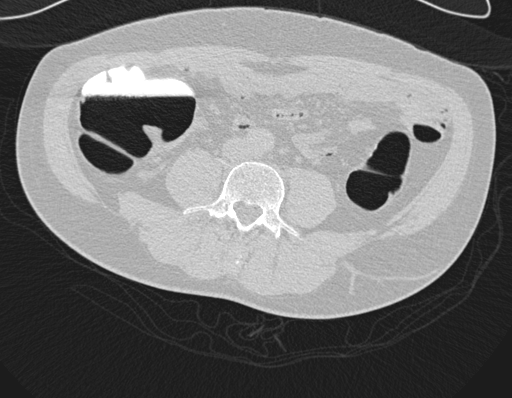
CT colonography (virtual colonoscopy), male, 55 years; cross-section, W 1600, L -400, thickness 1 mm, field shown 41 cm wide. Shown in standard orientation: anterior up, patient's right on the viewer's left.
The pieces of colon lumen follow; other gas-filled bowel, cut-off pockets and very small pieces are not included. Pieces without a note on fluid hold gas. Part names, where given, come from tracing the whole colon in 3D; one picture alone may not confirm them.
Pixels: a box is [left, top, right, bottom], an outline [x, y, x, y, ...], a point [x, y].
Patient prone (face down): fluid settles along the front wall.
Level: at the top of the iliac crests. 3 separate pieces of colon lumen.
Ascending colon, on the patient's right, at outline [82, 135, 86, 135, 130, 159, 132, 161, 131, 165, 119, 172, 108, 172, 94, 165, 81, 149, 79, 139]: 1.8 cm wide. Stretch from the ascending colon to the cecum, on the patient's right, at [80, 66, 194, 156]: 5.4 cm wide, about 35% fluid, tagged bright, near 610 HU, up to 28 mm deep, fluid at [81, 66, 192, 100]. Descending colon near the sigmoid colon, on the patient's left, at outline [395, 132, 405, 135, 409, 144, 404, 167, 399, 174, 400, 183, 393, 191, 387, 192, 384, 202, 376, 208, 363, 207, 348, 195, 347, 181, 355, 171, 387, 175, 367, 163, 384, 137]: 2.8 cm wide.
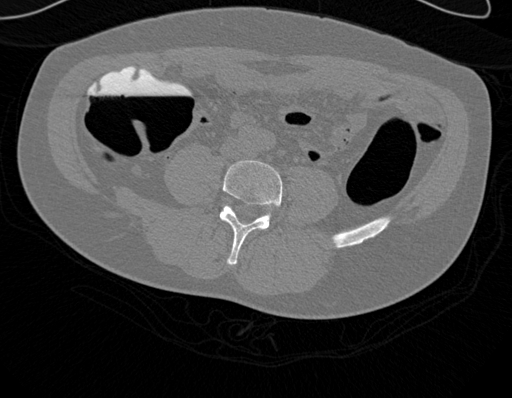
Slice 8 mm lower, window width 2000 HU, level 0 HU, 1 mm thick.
Colon lumen: 2 pieces.
Stretch from the ascending colon to the cecum, on the patient's right, at [85, 66, 193, 155]: 4.1 cm wide, fluid fills about 30%, tagged (620 HU), up to 26 mm deep, fluid at [90, 66, 190, 98]. Junction of the sigmoid and descending colon, on the patient's left, at [347, 119, 415, 204]: 4.0 cm wide.
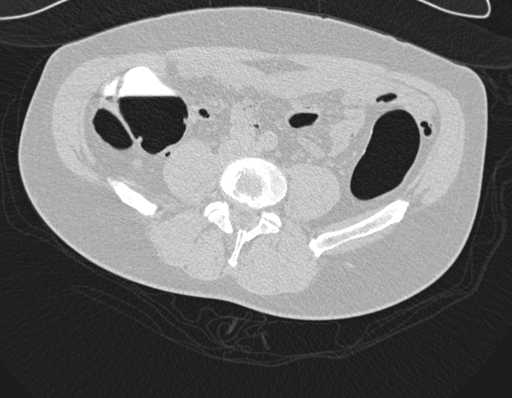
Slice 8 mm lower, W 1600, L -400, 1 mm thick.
The open lumen of the colon shows in 3 places.
Ascending colon near the cecum, on the patient's right, at outline [102, 109, 110, 113, 118, 120, 131, 140, 131, 144, 129, 146, 123, 148, 113, 146, 103, 139, 96, 130, 93, 121, 96, 113]: 1.9 cm wide. Cecum near the ascending colon, on the patient's right, at outline [139, 66, 149, 69, 163, 85, 174, 91, 174, 97, 183, 102, 186, 110, 180, 138, 154, 153, 141, 145, 141, 135, 134, 135, 121, 112, 119, 98, 110, 94, 102, 101, 98, 99, 102, 79, 123, 79]: 4.4 cm wide, about 35% fluid, tagged bright, near 650 HU, up to 29 mm deep, fluid at [98, 66, 176, 101]. Junction of the sigmoid and descending colon, on the patient's left, at outline [395, 110, 408, 113, 417, 127, 419, 141, 415, 156, 394, 187, 370, 198, 359, 198, 351, 190, 354, 170, 366, 152, 378, 119]: 3.8 cm wide.